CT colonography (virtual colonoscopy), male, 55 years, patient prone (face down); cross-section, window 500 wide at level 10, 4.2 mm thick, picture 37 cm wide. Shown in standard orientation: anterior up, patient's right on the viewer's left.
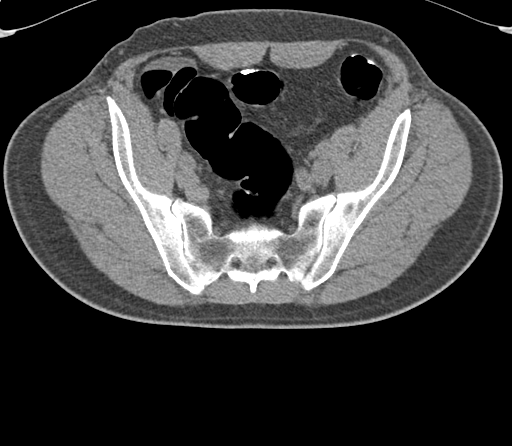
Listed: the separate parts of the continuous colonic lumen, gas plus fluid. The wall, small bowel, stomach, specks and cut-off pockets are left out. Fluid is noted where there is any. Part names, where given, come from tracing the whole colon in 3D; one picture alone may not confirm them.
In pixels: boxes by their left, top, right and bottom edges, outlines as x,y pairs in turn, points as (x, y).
The slice lies about 8 cm below the top of the iliac crests. Colon lumen: 3 pieces.
1. Sigmoid colon near the rectum, near the midline: outline (197,78,222,85,227,94,221,101,230,101,238,112,239,121,227,132,228,140,241,126,251,124,276,141,287,158,287,185,264,208,244,207,237,201,242,194,252,199,260,196,259,190,242,185,250,179,248,173,237,178,218,172,190,141,186,126,198,122,201,116,196,112,180,116,175,103); 3.3 cm wide.
2. Sigmoid colon, near the midline: (l=235, t=72, r=278, b=103); 2.1 cm wide; gas-filled; some tagged residue lies along the wall.
3. Sigmoid colon, on the patient's left: (l=342, t=56, r=380, b=97); 1.8 cm wide.